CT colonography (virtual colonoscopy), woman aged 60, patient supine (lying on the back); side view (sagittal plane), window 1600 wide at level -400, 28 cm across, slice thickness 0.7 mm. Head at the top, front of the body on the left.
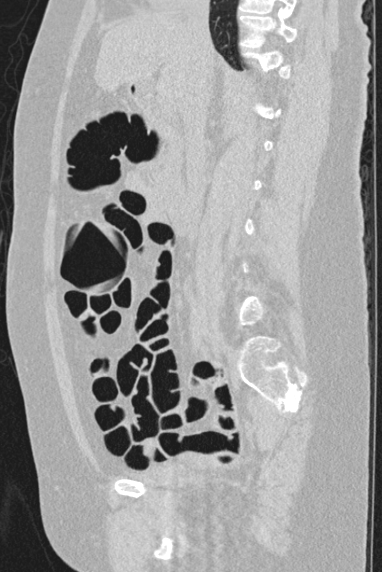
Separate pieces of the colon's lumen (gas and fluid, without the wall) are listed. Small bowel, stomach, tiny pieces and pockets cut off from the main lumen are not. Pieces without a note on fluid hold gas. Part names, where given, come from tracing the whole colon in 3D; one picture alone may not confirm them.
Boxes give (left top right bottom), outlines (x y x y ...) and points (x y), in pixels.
The plane lies 3 cm right of the midline. The open lumen of the colon shows in 2 places.
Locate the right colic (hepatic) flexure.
Outline (115 112 124 113 130 124 132 115 139 116 146 135 154 132 157 143 153 156 148 160 131 161 125 153 128 147 125 144 118 149 117 155 109 156 111 161 115 158 119 163 117 179 90 189 74 188 69 181 73 176 69 169 76 167 67 160 70 143 79 131 87 130 88 124 99 124 101 118), 3.0 cm wide.
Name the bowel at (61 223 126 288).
Transverse colon, 3.6 cm wide.